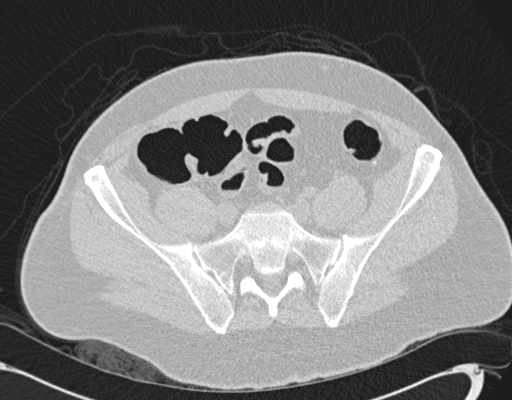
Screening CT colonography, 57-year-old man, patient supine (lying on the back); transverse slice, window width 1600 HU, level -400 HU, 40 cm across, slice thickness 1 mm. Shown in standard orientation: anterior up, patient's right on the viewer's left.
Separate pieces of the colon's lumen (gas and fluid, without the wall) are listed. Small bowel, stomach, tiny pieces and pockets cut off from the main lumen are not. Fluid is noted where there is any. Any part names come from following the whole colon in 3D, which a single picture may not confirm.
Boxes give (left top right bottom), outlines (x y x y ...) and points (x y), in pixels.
Level: about 6 cm below the top of the iliac crests. Colon lumen: 2 pieces.
| Part | Side | Place | Width |
| --- | --- | --- | --- |
| loop of colon | on the patient's right | outline (208 115 226 123 222 132 225 137 234 130 241 139 241 149 221 170 210 175 207 170 201 173 199 159 189 152 183 157 190 174 186 180 173 183 148 170 138 156 138 145 144 136 168 128 182 134 187 121 197 122) | 3.3 cm |
| loop of colon | on the patient's left | (344 121 379 159) | 2.0 cm |